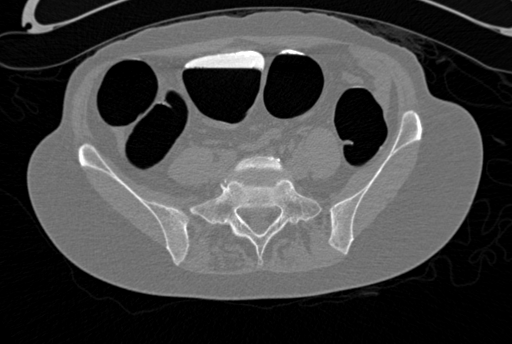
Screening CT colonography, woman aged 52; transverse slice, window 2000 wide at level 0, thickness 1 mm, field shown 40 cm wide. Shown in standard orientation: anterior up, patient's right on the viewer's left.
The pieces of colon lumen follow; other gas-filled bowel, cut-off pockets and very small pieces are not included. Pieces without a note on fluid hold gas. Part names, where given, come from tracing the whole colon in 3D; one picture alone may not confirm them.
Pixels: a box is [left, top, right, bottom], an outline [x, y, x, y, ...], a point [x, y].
Patient prone (lying on the front): fluid settles along the anterior wall.
The slice lies about 3 cm below the iliac crests. 5 separate pieces of colon lumen.
1. Transverse colon, on the patient's right: [97, 60, 157, 125]; 4.2 cm wide.
2. Ascending colon, on the patient's right: outline [169, 92, 178, 95, 186, 107, 183, 128, 158, 161, 144, 168, 139, 167, 127, 156, 126, 144, 136, 125, 157, 104, 172, 107, 166, 99]; 3.2 cm wide.
3. Cecum, on the patient's right: [183, 51, 261, 122]; 5.1 cm wide; about 25% fluid, tagged bright, near 880 HU, up to 16 mm deep, fluid at [185, 51, 261, 70].
4. Transverse colon, on the patient's left: [264, 50, 323, 117]; 4.3 cm wide; about 5% fluid, tagged bright, near 960 HU, up to 5 mm deep, fluid at [279, 50, 303, 55].
5. Junction of the sigmoid and descending colon, on the patient's left: [334, 88, 386, 164]; 3.6 cm wide.